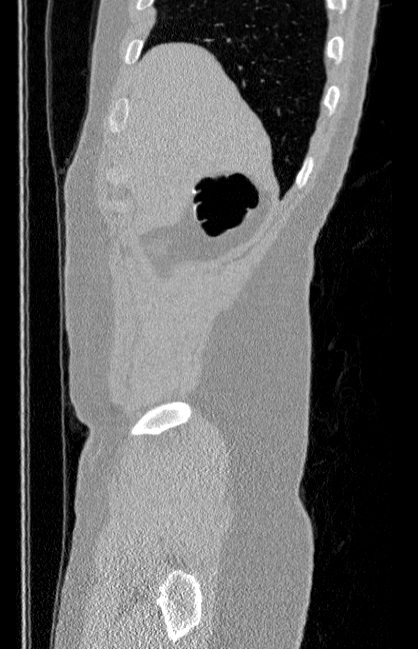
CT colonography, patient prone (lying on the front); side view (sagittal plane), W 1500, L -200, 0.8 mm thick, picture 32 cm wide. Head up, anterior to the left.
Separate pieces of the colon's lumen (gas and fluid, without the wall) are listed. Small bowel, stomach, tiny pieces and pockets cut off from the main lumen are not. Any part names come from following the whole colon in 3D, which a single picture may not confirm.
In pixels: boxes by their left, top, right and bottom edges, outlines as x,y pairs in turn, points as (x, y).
The plane lies 13 cm right of the midline. One piece of colon lumen.
1. Colon: (l=194, t=174, r=258, b=235); 3.5 cm wide; gas-filled; some tagged residue lies along the wall.